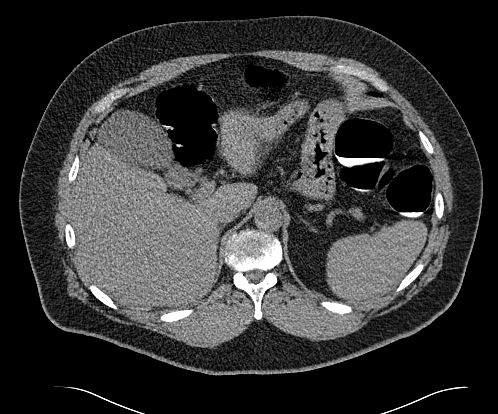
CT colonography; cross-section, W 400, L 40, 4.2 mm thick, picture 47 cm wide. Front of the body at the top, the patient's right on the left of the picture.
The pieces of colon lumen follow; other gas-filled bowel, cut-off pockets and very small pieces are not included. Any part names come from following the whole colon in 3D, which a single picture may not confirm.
Pixels: a box is [left, top, right, bottom], an outline [x, y, x, y, ...], a point [x, y].
The fluid lies against the posterior wall of the bowel, so the patient is supine.
Height: about 16 cm above the iliac crests. 5 separate pieces of colon lumen.
1. Colon, on the patient's right: [157, 86, 215, 160]; 4.1 cm wide; gas, with bright residue at its wall.
2. Colon, near the midline: [249, 71, 264, 80]; 0.6 cm wide; filled with gas.
3. Colon, on the patient's left: [336, 119, 391, 164]; 3.8 cm wide; about 10% fluid, contrast-tagged, about 530 HU, up to 8 mm deep, fluid at [339, 156, 374, 164].
4. Colon, on the patient's left: [342, 164, 380, 187]; 1.9 cm wide; gas-filled; some tagged residue lies along the wall.
5. Colon, on the patient's left: [388, 166, 430, 215]; 3.7 cm wide; 5% of it is fluid, tagged (480 HU), up to 6 mm deep, fluid at [401, 210, 422, 215].